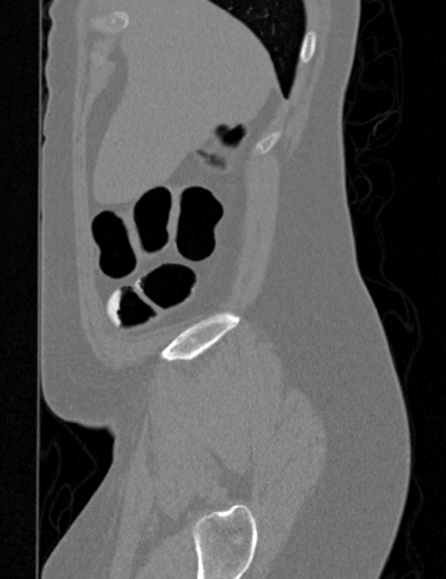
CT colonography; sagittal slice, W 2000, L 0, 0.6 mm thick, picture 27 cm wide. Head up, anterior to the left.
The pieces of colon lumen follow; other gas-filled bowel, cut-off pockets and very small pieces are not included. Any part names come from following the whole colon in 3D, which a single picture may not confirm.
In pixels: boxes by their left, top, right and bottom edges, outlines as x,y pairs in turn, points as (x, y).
Patient prone (lying on the front): fluid settles along the anterior wall.
The plane lies 11 cm right of the midline. Colon lumen: 6 pieces.
Transverse colon at (l=92, t=211, r=135, b=277): 2.0 cm wide, filled with gas. Cecum at (l=108, t=288, r=154, b=325): 2.0 cm wide, about 30% fluid, tagged bright, near 730 HU, up to 10 mm deep, fluid at (l=108, t=290, r=123, b=325). Transverse colon at (l=135, t=188, r=170, b=251): 2.0 cm wide, filled with gas. Cecum at (l=142, t=264, r=194, b=308): 2.4 cm wide, gas-filled, no fluid. Transverse colon at (l=177, t=188, r=222, b=260): 2.3 cm wide, no fluid. Hepatic flexure at (l=219, t=126, r=242, b=143): 0.8 cm wide, gas only.